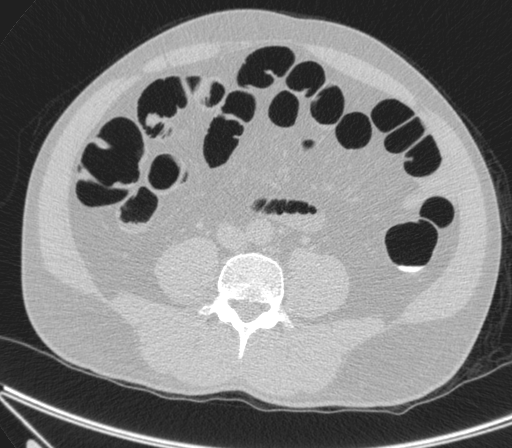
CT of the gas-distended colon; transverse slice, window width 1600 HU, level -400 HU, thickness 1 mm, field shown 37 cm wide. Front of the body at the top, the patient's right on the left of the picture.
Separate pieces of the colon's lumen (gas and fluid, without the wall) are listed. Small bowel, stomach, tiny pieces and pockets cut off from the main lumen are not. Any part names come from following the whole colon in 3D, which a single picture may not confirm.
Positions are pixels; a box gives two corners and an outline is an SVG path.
Position: supine (face up), as the fluid layers on the back side.
The slice lies about 1 cm above the iliac crests. 3 separate pieces of colon lumen.
Ascending colon, on the patient's right, at outline M80 181L97 184L108 190L115 189L125 191L126 193L122 198L113 202L88 205L85 204L78 196L77 184Z: 1.6 cm wide, no fluid. Ascending colon, on the patient's right, at x1=82 y1=118 x2=142 y2=185: 2.5 cm wide, gas-filled, no fluid. Descending colon, on the patient's left, at x1=386 y1=220 x2=436 y2=271: 3.2 cm wide, 10% of it is fluid, contrast-tagged, about 500 HU, up to 7 mm deep, fluid at x1=398 y1=263 x2=423 y2=271.